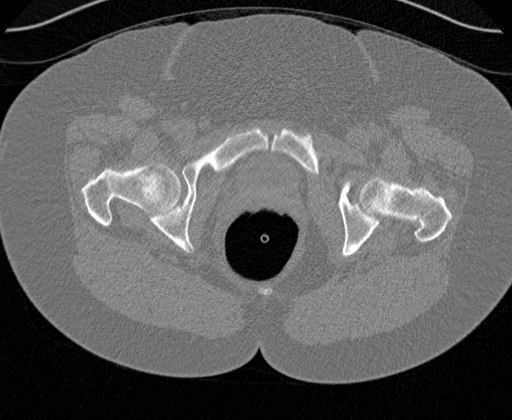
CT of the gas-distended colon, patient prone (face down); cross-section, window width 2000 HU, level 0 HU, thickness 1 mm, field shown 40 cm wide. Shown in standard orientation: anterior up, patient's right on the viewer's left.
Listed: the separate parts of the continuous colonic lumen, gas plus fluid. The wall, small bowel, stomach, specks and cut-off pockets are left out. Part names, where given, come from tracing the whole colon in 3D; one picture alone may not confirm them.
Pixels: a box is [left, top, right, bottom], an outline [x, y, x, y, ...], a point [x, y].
Height: about 14 cm below the top of the iliac crests. The open lumen of the colon shows in one place.
1. Rectum near the sigmoid colon, near the midline: [225, 211, 297, 279]; 5.0 cm wide; gas-filled, no fluid.